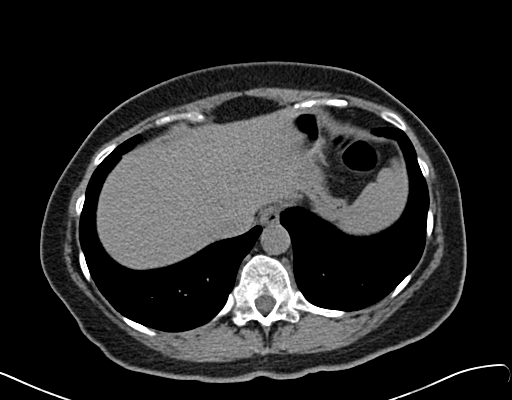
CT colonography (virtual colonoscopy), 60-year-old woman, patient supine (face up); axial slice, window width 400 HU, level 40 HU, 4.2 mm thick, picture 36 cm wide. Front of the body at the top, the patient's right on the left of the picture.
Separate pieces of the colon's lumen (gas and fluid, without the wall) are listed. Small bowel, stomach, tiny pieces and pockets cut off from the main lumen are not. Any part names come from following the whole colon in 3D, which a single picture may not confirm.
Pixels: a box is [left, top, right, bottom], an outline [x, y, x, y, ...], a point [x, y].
The slice lies about 17 cm above the iliac crests. Colon lumen: one piece.
| Part | Side | Place | Width | Content |
| --- | --- | --- | --- | --- |
| loop of colon | on the patient's left | [345, 144, 373, 168] | 1.7 cm | filled with gas |